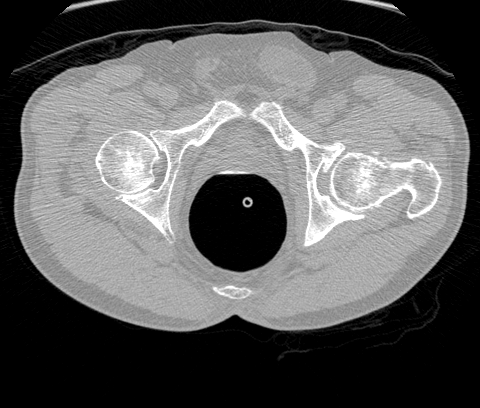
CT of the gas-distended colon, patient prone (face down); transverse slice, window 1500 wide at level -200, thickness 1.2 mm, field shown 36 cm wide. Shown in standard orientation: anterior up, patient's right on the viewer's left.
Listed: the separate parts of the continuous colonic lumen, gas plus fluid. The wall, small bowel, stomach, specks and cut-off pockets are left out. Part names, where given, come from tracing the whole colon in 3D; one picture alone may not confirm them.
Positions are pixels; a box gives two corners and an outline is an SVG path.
The slice lies about 15 cm below the iliac crests. One piece of colon lumen.
Rectum, near the midline, at x1=189 y1=170 x2=286 y2=270: 7.1 cm wide, a little fluid, contrast-tagged, about 340 HU, up to 4 mm deep, fluid at x1=218 y1=170 x2=244 y2=175.
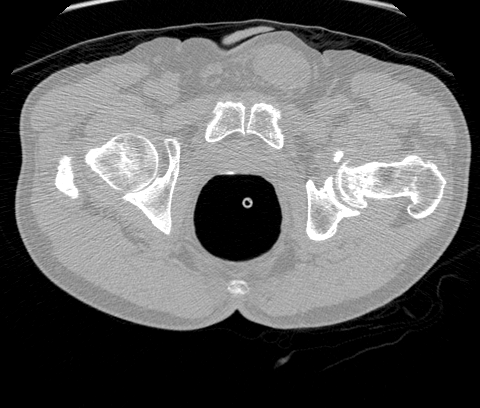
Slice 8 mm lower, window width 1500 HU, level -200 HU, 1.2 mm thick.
One piece of colon lumen.
Rectum, near the midline, at x1=194 y1=172 x2=281 y2=260: 6.3 cm wide, gas-filled, no fluid.
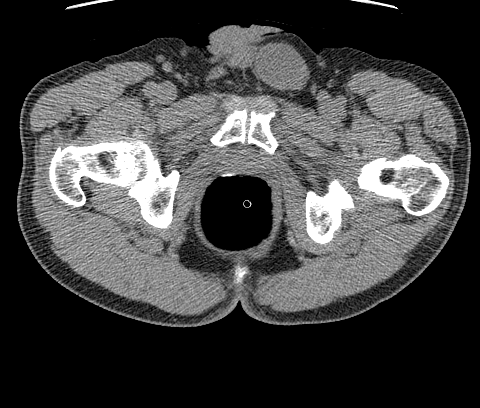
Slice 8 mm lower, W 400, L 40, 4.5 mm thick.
Colon lumen: one piece.
Rectum, near the midline, at x1=203 y1=174 x2=268 y2=247: 4.7 cm wide, no fluid.